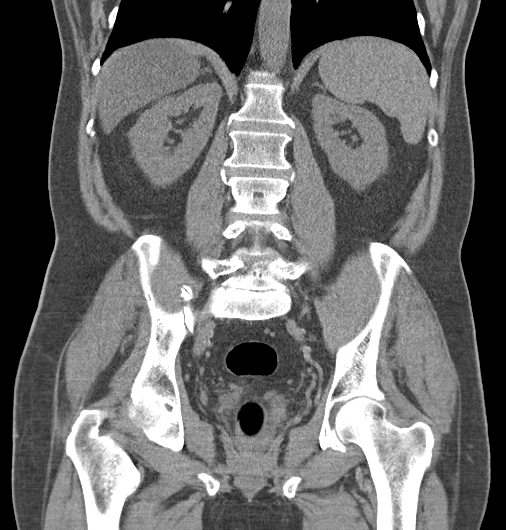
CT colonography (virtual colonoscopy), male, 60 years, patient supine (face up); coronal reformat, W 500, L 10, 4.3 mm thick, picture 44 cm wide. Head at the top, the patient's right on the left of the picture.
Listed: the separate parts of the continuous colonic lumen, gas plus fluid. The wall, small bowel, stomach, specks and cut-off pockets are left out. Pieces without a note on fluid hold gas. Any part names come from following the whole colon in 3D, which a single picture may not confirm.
Pixels: a box is [left, top, right, bottom], an outline [x, y, x, y, ...], a point [x, y].
Colon lumen: 2 pieces.
Upper rectum or lowest sigmoid colon, near the midline, at [227, 344, 275, 373]: 2.5 cm wide. Rectum, near the midline, at [242, 406, 259, 429]: 1.4 cm wide.